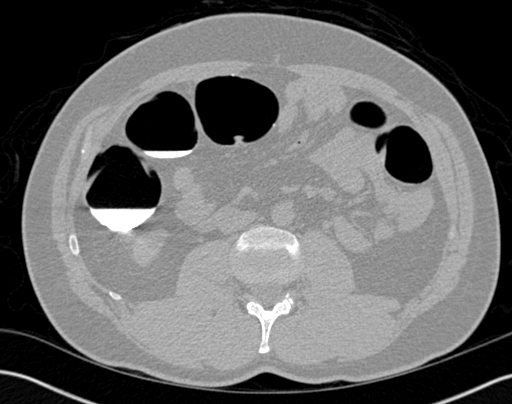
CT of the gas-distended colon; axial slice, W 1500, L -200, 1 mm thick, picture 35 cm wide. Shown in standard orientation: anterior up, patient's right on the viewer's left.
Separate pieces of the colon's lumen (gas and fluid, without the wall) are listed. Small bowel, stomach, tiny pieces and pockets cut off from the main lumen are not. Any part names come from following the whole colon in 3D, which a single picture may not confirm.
Positions are pixels; a box gives two corners and an outline is an SVG path.
Patient supine (face up): fluid settles along the back wall.
The slice lies about 6 cm above the iliac crests. The open lumen of the colon shows in 5 places.
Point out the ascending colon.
On the patient's right, x1=87 y1=146 x2=160 y2=231, 4.4 cm wide, 25% of it is fluid, tagged bright, near 1270 HU, up to 18 mm deep, fluid at x1=91 y1=206 x2=154 y2=231.
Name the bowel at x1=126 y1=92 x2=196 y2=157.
Transverse colon, 4.1 cm wide, about 10% fluid, tagged (1270 HU), up to 6 mm deep, fluid at x1=145 y1=149 x2=190 y2=157.
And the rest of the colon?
Transverse colon, near the midline, x1=196 y1=76 x2=277 y2=143, 4.1 cm wide, gas only.
Transverse colon, on the patient's left, x1=351 y1=102 x2=384 y2=127, 1.6 cm wide, gas-filled, no fluid.
Descending colon, on the patient's left, x1=376 y1=126 x2=431 y2=182, 3.0 cm wide, gas-filled, no fluid.